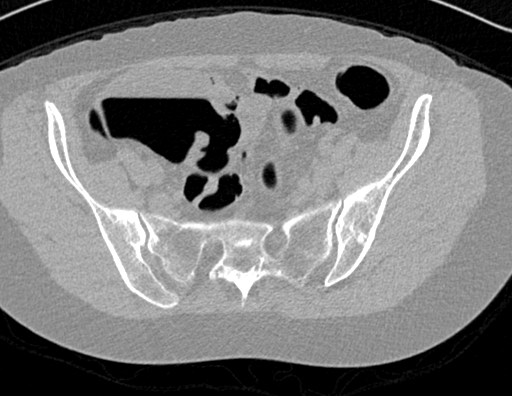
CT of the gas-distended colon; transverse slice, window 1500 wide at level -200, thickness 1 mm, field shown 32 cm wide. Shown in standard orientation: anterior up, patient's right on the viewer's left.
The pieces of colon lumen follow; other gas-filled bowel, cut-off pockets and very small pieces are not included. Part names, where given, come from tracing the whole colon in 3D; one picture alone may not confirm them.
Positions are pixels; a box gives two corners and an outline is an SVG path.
Patient prone (face down): fluid settles along the front wall.
Level: about 7 cm below the top of the iliac crests. 3 separate pieces of colon lumen.
1. Ascending colon near the cecum, on the patient's right: x1=90 y1=111 x2=104 y2=135; 0.5 cm wide; filled with gas.
2. Cecum near the ascending colon, on the patient's right: outline M172 71L205 79V100L223 120L231 114L237 120L239 134L226 149L227 161L222 167L212 171L198 165L207 152L202 149L210 143V135L201 129L193 133L184 157L177 162L136 138L111 134L103 107L106 99L99 97L101 90L126 73Z; 4.8 cm wide; 30% of it is fluid, not tagged, about 20 HU, up to 18 mm deep, fluid at x1=99 y1=71 x2=208 y2=99.
3. Sigmoid colon near the descending colon, on the patient's left: x1=336 y1=66 x2=388 y2=108; 2.4 cm wide; gas-filled, no fluid.